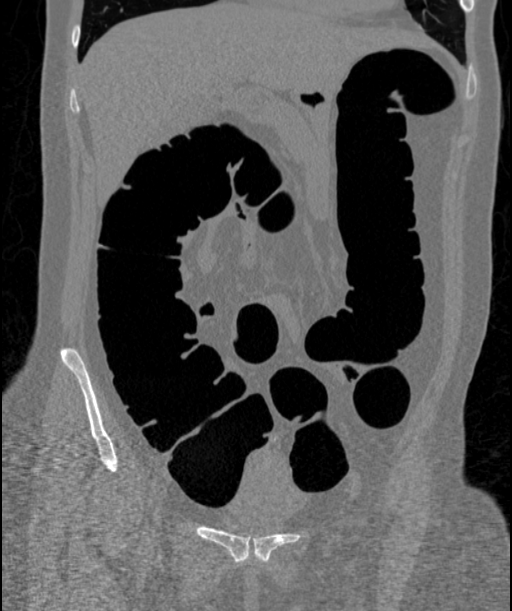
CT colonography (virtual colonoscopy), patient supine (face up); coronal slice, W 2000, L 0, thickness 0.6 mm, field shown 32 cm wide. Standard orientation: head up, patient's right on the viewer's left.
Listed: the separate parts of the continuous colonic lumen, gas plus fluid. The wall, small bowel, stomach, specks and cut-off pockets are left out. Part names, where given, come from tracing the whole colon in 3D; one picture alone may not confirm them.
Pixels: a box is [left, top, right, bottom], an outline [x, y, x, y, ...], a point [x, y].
8 separate pieces of colon lumen.
Right colic (hepatic) flexure running into the ascending colon, on the patient's right, at outline [221, 125, 257, 143, 280, 183, 253, 206, 246, 202, 248, 193, 235, 188, 244, 157, 232, 166, 229, 161, 227, 203, 215, 215, 197, 215, 198, 225, 176, 236, 179, 254, 165, 257, 179, 260, 181, 287, 173, 295, 189, 307, 196, 324, 182, 337, 197, 342, 179, 357, 185, 360, 201, 344, 211, 347, 223, 366, 212, 384, 233, 372, 245, 388, 160, 451, 143, 433, 158, 421, 152, 417, 140, 425, 129, 414, 101, 337, 98, 250, 111, 248, 99, 241, 103, 214, 112, 195, 132, 188, 124, 179, 138, 157, 160, 152, 164, 144, 171, 148, 176, 136, 189, 140, 196, 128]: 5.2 cm wide, filled with gas. Cecum near the ascending colon, near the midline, at outline [253, 394, 261, 395, 272, 421, 271, 429, 261, 434, 267, 439, 244, 458, 236, 490, 227, 502, 216, 507, 197, 502, 170, 472, 168, 466, 174, 450, 199, 434, 206, 422]: 4.2 cm wide, gas only. Sigmoid colon, near the midline, at [234, 304, 277, 363]: 2.5 cm wide, no fluid. Transverse colon near the right colic (hepatic) flexure, near the midline, at [259, 193, 293, 231]: 1.8 cm wide, gas-filled, no fluid. Sigmoid colon, on the patient's left, at [270, 367, 326, 421]: 2.9 cm wide, gas only. Sigmoid colon, on the patient's left, at [290, 421, 347, 491]: 3.3 cm wide, gas-filled, no fluid. Splenic flexure running into the transverse colon, on the patient's left, at outline [392, 50, 430, 57, 453, 91, 442, 109, 418, 114, 407, 109, 395, 88, 387, 97, 397, 107, 385, 110, 403, 115, 405, 134, 398, 141, 408, 145, 412, 159, 411, 174, 403, 179, 411, 182, 413, 194, 414, 225, 406, 230, 418, 237, 419, 252, 412, 258, 420, 260, 423, 273, 420, 327, 386, 361, 316, 360, 305, 349, 309, 330, 340, 310, 352, 314, 346, 296, 355, 289, 348, 281, 349, 253, 338, 222, 337, 97, 353, 66]: 4.7 cm wide, gas only. Junction of the sigmoid and descending colon, on the patient's left, at [354, 367, 409, 428]: 3.4 cm wide, gas-filled, no fluid.